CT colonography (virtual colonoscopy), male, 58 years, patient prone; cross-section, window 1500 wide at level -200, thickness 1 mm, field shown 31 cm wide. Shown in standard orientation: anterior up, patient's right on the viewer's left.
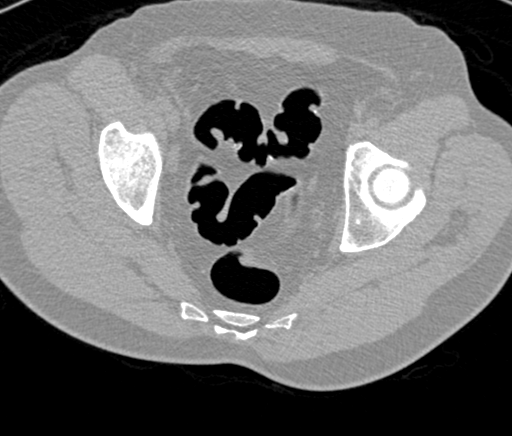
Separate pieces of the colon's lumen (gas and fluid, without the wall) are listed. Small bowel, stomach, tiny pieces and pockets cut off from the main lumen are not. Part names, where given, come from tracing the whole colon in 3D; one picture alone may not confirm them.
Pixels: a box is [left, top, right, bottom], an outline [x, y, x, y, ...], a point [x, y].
Height: about 11 cm below the top of the iliac crests. Colon lumen: 4 pieces.
1. Loop of colon, near the midline: outline [258, 173, 283, 175, 295, 182, 274, 196, 273, 205, 263, 217, 257, 213, 252, 215, 256, 225, 249, 234, 238, 237, 234, 244, 215, 243, 204, 237, 199, 232, 198, 223, 192, 219, 193, 211, 201, 206, 198, 200, 189, 201, 192, 187, 206, 186, 214, 181, 224, 184, 227, 195, 214, 216, 222, 223, 227, 219, 235, 193]; 2.2 cm wide; filled with gas.
2. Loop of colon, on the patient's right: [192, 166, 214, 182]; 0.5 cm wide; filled with gas.
3. Loop of colon, across the midline: outline [301, 89, 312, 90, 319, 99, 318, 104, 312, 102, 307, 109, 320, 124, 318, 135, 307, 143, 308, 152, 302, 157, 294, 154, 274, 157, 268, 153, 261, 165, 254, 157, 242, 160, 238, 152, 243, 142, 235, 141, 232, 136, 225, 139, 218, 127, 209, 129, 216, 141, 213, 148, 195, 134, 197, 122, 210, 107, 233, 101, 235, 110, 239, 110, 242, 103, 256, 110, 261, 124, 255, 140, 258, 146, 268, 144, 269, 130, 278, 144, 285, 146, 289, 137, 274, 124, 275, 117, 285, 111, 286, 98]; 2.0 cm wide; gas-filled, no fluid.
4. Loop of colon, near the midline: outline [230, 253, 237, 255, 237, 261, 241, 266, 266, 270, 277, 278, 277, 291, 269, 300, 259, 303, 240, 301, 228, 297, 216, 288, 211, 277, 212, 268, 218, 260]; 2.2 cm wide; gas-filled, no fluid.